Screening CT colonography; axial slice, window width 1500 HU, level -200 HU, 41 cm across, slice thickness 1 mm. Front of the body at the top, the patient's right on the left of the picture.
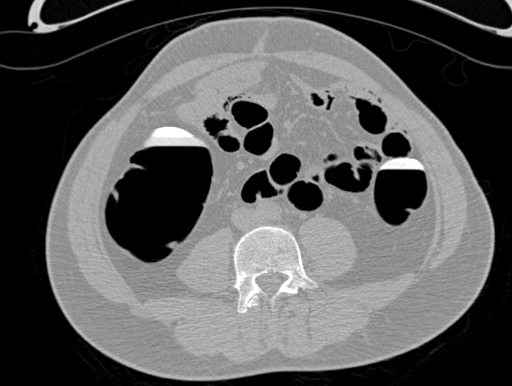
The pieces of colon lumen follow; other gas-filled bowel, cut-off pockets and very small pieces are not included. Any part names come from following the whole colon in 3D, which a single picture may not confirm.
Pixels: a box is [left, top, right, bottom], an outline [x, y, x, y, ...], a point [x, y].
The fluid lies against the front wall of the bowel, so the patient is prone.
Height: at the iliac crests. Colon lumen: 2 pieces.
1. Stretch from the ascending colon to the cecum, on the patient's right: [106, 126, 212, 261]; 6.1 cm wide; fluid fills about 10%, contrast-tagged, about 580 HU, up to 19 mm deep, fluid at [143, 126, 205, 149].
2. Descending colon near the sigmoid colon, on the patient's left: [375, 157, 426, 224]; 3.9 cm wide; 15% of it is fluid, tagged bright, near 570 HU, up to 12 mm deep, fluid at [382, 157, 424, 171].